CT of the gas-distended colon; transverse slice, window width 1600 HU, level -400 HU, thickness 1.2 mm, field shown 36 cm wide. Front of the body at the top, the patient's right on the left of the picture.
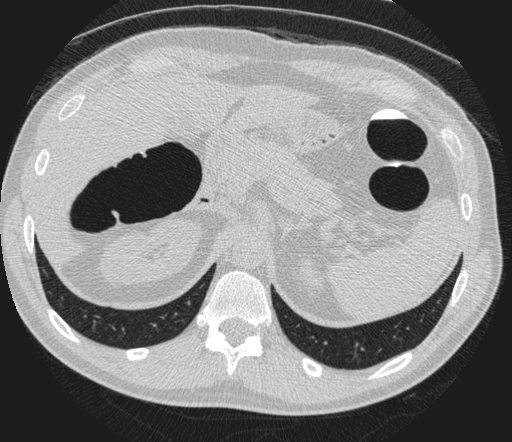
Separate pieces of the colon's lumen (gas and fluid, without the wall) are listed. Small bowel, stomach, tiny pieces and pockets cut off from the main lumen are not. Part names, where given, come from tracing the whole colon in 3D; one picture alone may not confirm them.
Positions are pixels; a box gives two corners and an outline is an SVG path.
Patient prone (lying on the front): fluid settles along the front wall.
Level: about 14 cm above the top of the iliac crests. Colon lumen: 3 pieces.
| Part | Side | Place | Width | Content |
| --- | --- | --- | --- | --- |
| transverse colon running into the right colic (hepatic) flexure | on the patient's right | outline M171 142L196 156L201 170L197 189L180 209L160 217L123 222L113 208L110 213L115 222L104 229L87 231L73 226V204L93 178L136 154L146 158L149 149Z | 4.4 cm | gas-filled, no fluid |
| transverse colon near the left colic (splenic) flexure | on the patient's left | x1=367 y1=110 x2=426 y2=160 | 3.2 cm | about 15% fluid, tagged bright, near 1850 HU, up to 8 mm deep, fluid at x1=372 y1=110 x2=406 y2=120 |
| descending colon near the left colic (splenic) flexure | on the patient's left | x1=369 y1=166 x2=428 y2=210 | 3.0 cm | gas-filled; some tagged residue lies along the wall |
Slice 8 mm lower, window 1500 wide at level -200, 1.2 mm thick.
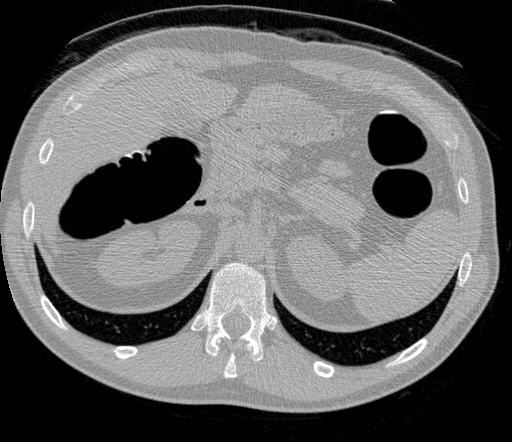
3 separate pieces of colon lumen.
| Part | Side | Place | Width | Content |
| --- | --- | --- | --- | --- |
| transverse colon running into the right colic (hepatic) flexure | on the patient's right | outline M168 137L189 141L198 151L193 158L201 168L200 181L183 204L148 221L135 223L123 218L119 227L93 237L78 238L63 230L62 208L86 176L111 163L119 168L122 158L132 159L135 153L146 162V154L152 152L148 146Z | 4.2 cm | gas-filled; some tagged residue lies along the wall |
| transverse colon near the left colic (splenic) flexure | on the patient's left | x1=368 y1=110 x2=426 y2=164 | 3.3 cm | a little fluid, contrast-tagged, about 500 HU, up to 4 mm deep, fluid at x1=381 y1=110 x2=397 y2=114 |
| descending colon near the left colic (splenic) flexure | on the patient's left | x1=373 y1=169 x2=431 y2=217 | 3.3 cm | no fluid |
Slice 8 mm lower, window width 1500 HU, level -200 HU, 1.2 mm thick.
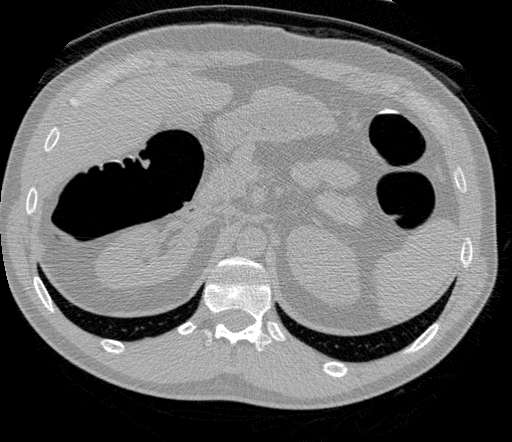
The open lumen of the colon shows in 3 places.
| Part | Side | Place | Width | Content |
| --- | --- | --- | --- | --- |
| transverse colon running into the right colic (hepatic) flexure | on the patient's right | outline M169 130L192 135L203 153L198 182L191 198L182 201L179 208L86 240L77 239L52 221L62 192L76 175L86 174L95 166L102 171L107 163H117L124 169L126 158L133 163L137 160L146 170L151 161L139 153L153 136Z | 4.5 cm | gas-filled, no fluid |
| transverse colon near the left colic (splenic) flexure | on the patient's left | x1=369 y1=109 x2=424 y2=165 | 3.0 cm | fluid fills about 5%, tagged (630 HU), up to 4 mm deep, fluid at x1=379 y1=109 x2=397 y2=114 |
| descending colon near the left colic (splenic) flexure | on the patient's left | x1=377 y1=172 x2=434 y2=228 | 3.1 cm | gas-filled, no fluid |